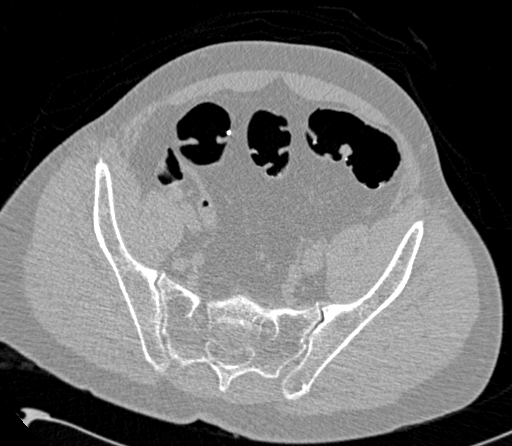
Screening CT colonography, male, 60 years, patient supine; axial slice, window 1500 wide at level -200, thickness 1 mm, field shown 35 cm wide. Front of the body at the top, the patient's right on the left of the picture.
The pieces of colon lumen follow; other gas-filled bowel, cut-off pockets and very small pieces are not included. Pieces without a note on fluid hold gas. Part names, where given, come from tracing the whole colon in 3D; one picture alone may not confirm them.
Boxes give (left top right bottom), outlines (x y x y ...) and points (x y), in pixels.
Height: about 8 cm below the iliac crests. 3 separate pieces of colon lumen.
1. Sigmoid colon, on the patient's right: (177 103 229 164); 2.4 cm wide.
2. Sigmoid colon, near the midline: (248 111 289 174); 2.2 cm wide.
3. Sigmoid colon, on the patient's left: outline (318 109 349 113 394 142 399 160 387 180 379 181 375 187 360 181 353 165 347 164 353 153 347 142 339 145 339 159 334 159 329 152 320 154 310 146 307 134 312 145 318 143 318 135 309 126 310 116); 3.1 cm wide.
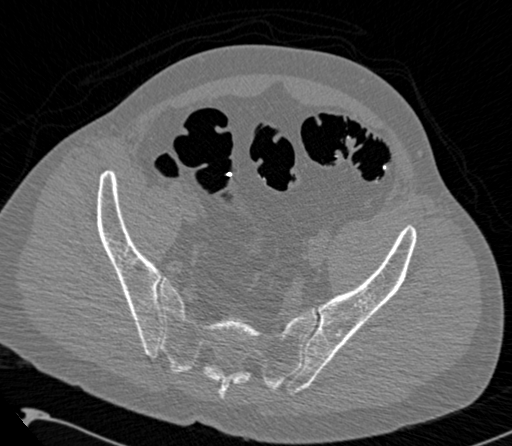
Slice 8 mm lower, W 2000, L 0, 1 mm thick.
The open lumen of the colon shows in 3 places.
1. Sigmoid colon, on the patient's right: outline (208 108 226 117 225 126 216 124 213 129 218 134 228 132 232 144 227 156 230 166 223 174 228 178 223 187 213 192 204 188 196 176 199 170 209 164 202 162 195 166 186 165 174 146 177 137 189 134 184 126 189 116); 2.4 cm wide.
2. Sigmoid colon, near the midline: outline (260 124 260 129 268 126 274 130 275 132 271 137 274 144 282 137 289 142 292 148 293 164 288 172 293 179 287 182 286 188 283 190 269 185 266 177 258 171 264 160 261 157 256 160 251 157 250 149); 2.0 cm wide.
3. Sigmoid colon, on the patient's left: outline (320 114 341 116 345 123 348 119 353 121 361 129 365 129 366 139 371 134 374 141 381 141 389 154 388 160 381 165 382 175 370 180 364 178 363 172 358 168 361 162 354 163 352 159 364 143 355 146 357 138 348 133 339 139 342 144 344 140 347 152 345 158 342 150 336 148 332 156 335 159 329 163 322 164 313 159 305 147 301 130 303 123 311 117 317 126 321 126); 2.1 cm wide; gas, with bright residue at its wall.
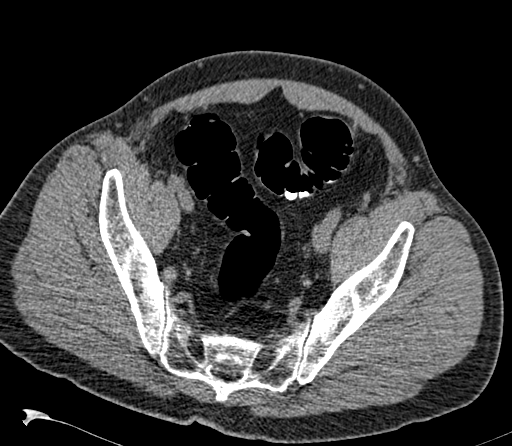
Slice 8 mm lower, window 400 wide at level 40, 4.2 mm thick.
3 separate pieces of colon lumen.
1. Sigmoid colon near the rectum, near the midline: outline (197 118 228 127 234 139 229 153 234 153 238 162 238 173 229 183 243 180 251 190 250 199 256 199 276 222 277 245 272 261 254 285 236 292 228 292 221 281 224 260 237 237 253 235 246 227 237 229 229 224 230 214 219 216 209 205 213 194 208 192 199 197 190 182 189 169 199 162 196 159 185 163 180 159 177 137); 2.9 cm wide.
2. Sigmoid colon, near the midline: outline (276 134 285 138 290 146 290 157 282 163 282 166 284 169 289 169 294 163 297 165 298 175 309 185 308 193 305 195 289 198 286 196 283 186 281 192 278 193 269 187 263 181 262 175 256 171 262 147 268 139); 1.8 cm wide; 10% of it is fluid, tagged (940 HU), up to 8 mm deep, fluid at (284 187 308 198).
3. Sigmoid colon, on the patient's left: (301 119 351 179); 2.4 cm wide.